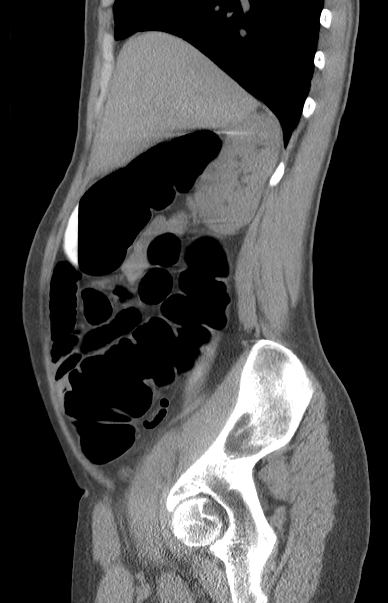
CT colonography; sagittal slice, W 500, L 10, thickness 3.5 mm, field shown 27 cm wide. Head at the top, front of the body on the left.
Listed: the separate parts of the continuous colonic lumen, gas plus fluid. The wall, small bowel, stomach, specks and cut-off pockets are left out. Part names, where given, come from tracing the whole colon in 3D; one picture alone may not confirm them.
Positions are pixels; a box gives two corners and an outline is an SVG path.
The fluid lies against the front wall of the bowel, so the patient is prone (face down).
The plane lies 6 cm right of the midline. 3 separate pieces of colon lumen.
1. Colonic loop: outline M208 132L219 142L215 153L195 174L189 188L180 190L172 182L170 202L159 208L147 207V221L135 233L115 268L89 272L69 260L63 234L73 209L95 184L164 144Z; 4.5 cm wide; fluid fills about 10%, tagged bright, near 280 HU, up to 12 mm deep, fluid at x1=63 y1=206 x2=79 y2=265.
2. Colonic loop: outline M204 246L218 249L225 266L211 281L221 283L227 297L223 322L197 323L205 336L187 364H171V378L140 380L150 390L142 413L113 404L104 407L124 419L69 413L70 374L82 375L84 361L108 358L122 340L139 347L133 334L152 319L163 321L173 339L181 338L184 325L169 318L163 305L171 297L189 296L183 276L191 268L189 257Z; 3.4 cm wide; no fluid.
3. Colonic loop: x1=76 y1=423 x2=132 y2=462; 2.5 cm wide; filled with gas.